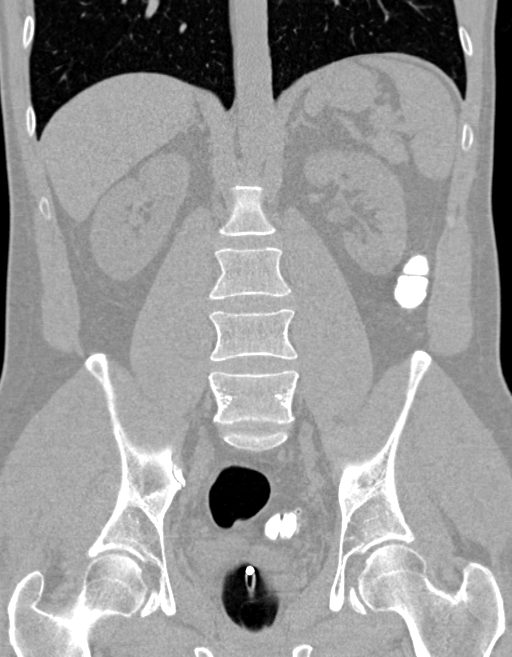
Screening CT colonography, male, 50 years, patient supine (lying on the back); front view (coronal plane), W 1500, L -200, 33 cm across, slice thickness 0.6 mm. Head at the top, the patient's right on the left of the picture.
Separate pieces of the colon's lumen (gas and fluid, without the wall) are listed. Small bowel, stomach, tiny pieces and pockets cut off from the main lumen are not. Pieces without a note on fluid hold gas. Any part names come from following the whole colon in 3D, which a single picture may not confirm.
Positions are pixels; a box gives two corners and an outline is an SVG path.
The open lumen of the colon shows in 5 places.
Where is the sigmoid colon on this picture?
Near the midline, x1=265 y1=515 x2=298 y2=539, 1.4 cm wide, filled with fluid, tagged (1050 HU).
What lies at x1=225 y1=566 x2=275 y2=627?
Rectum, 1.5 cm wide.
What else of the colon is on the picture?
Rectosigmoid region, near the midline, x1=210 y1=467 x2=269 y2=526, 3.2 cm wide.
Rectum, near the midline, x1=254 y1=567 x2=261 y2=599, 0.3 cm wide.
Descending colon, on the patient's left, x1=394 y1=255 x2=427 y2=309, 1.7 cm wide, fluid-filled, almost no gas, contrast-tagged, about 1300 HU.